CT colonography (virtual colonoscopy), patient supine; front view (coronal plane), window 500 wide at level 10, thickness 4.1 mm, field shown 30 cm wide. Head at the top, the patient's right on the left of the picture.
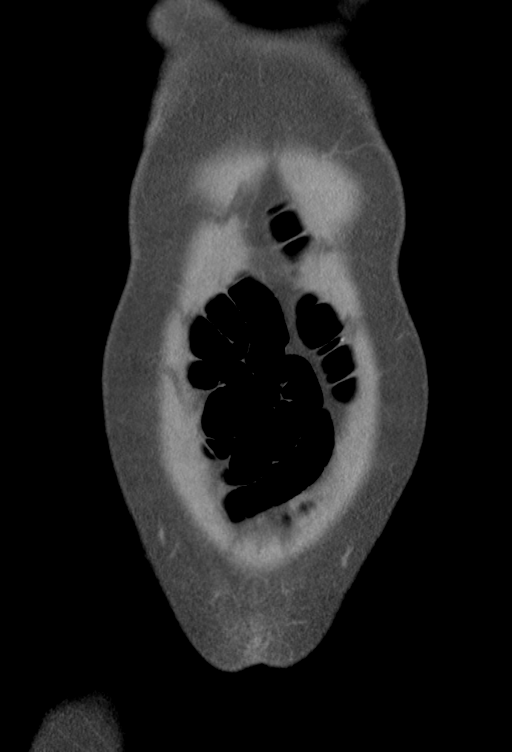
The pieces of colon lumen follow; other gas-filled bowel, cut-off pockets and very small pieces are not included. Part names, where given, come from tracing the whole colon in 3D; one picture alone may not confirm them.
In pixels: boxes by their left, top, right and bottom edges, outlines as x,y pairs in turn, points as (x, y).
The open lumen of the colon shows in 2 places.
Transverse colon, on the patient's left, at (l=301, t=307, r=336, b=344): 1.7 cm wide, no fluid. Transverse colon, on the patient's left, at (l=329, t=352, r=341, b=367): 0.6 cm wide, filled with gas.